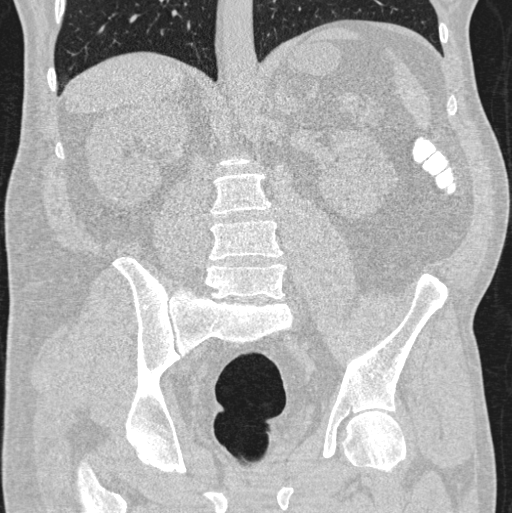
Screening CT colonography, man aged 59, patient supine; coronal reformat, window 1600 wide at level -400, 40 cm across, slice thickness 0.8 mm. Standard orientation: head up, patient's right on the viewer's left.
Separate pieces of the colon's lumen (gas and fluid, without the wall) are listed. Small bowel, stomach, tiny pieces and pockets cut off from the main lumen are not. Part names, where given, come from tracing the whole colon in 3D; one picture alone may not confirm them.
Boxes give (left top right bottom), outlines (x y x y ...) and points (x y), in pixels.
2 separate pieces of colon lumen.
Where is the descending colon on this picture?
On the patient's left, outline (419 138 428 140 435 147 435 151 445 158 447 167 450 169 453 177 452 181 454 183 454 188 452 190 450 188 440 187 437 184 436 175 430 173 428 170 429 163 426 166 423 166 422 162 414 159 413 147), 1.7 cm wide, fluid-filled, almost no gas, tagged (1050 HU).
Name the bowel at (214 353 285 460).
Rectum, 5.0 cm wide, filled with gas.